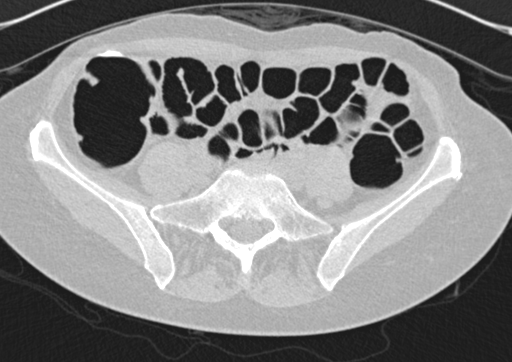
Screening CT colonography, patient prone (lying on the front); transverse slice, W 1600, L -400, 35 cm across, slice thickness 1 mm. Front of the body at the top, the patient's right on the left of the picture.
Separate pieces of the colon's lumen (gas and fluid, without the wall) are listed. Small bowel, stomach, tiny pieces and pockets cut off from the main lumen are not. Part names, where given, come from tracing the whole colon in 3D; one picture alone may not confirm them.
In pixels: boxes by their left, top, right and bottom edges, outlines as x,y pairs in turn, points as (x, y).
Height: about 4 cm below the top of the iliac crests. Colon lumen: 7 pieces.
Cecum near the ascending colon, on the patient's right, at (l=74, t=51, r=154, b=166): 4.3 cm wide, a little fluid, contrast-tagged, about 650 HU, up to 5 mm deep, fluid at (l=99, t=51, r=121, b=57). Cecum, on the patient's right, at (l=150, t=61, r=159, b=78): 0.5 cm wide, no fluid. Sigmoid colon, near the midline, at (l=209, t=136, r=229, b=157): 1.1 cm wide, no fluid. Sigmoid colon, near the midline, at (l=223, t=124, r=237, b=138): 0.7 cm wide, no fluid. Junction of the sigmoid and descending colon, on the patient's left, at (l=350, t=134, r=401, b=187): 2.9 cm wide, gas only. Transverse colon, on the patient's left, at (l=381, t=104, r=408, b=124): 1.2 cm wide, filled with gas. Transverse colon, on the patient's left, at (l=394, t=120, r=422, b=150): 1.6 cm wide, no fluid.